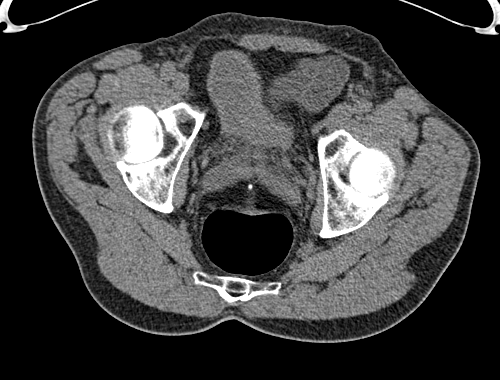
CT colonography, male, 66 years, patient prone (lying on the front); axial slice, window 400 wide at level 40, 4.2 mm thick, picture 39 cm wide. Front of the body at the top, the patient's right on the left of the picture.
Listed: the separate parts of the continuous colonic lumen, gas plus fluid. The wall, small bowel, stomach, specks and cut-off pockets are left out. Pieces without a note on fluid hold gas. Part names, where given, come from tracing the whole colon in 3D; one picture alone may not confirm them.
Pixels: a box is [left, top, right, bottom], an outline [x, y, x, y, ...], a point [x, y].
Level: about 13 cm below the iliac crests. The open lumen of the colon shows in one place.
Rectum, near the midline, at [203, 212, 291, 273]: 4.5 cm wide.